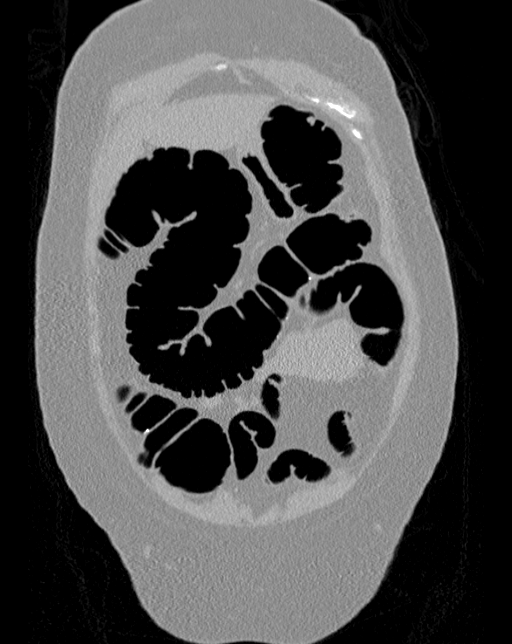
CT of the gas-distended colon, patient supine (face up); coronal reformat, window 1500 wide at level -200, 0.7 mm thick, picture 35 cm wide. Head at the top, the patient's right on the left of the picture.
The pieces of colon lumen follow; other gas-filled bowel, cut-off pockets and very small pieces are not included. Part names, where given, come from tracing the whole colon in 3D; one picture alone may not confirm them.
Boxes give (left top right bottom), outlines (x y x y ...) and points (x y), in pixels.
Colon lumen: 11 pieces.
| Part | Side | Place | Width | Content |
| --- | --- | --- | --- | --- |
| colonic loop | on the patient's right | (100 239 117 255) | 0.7 cm | gas-filled, no fluid |
| colonic loop | on the patient's right | (105 231 126 251) | 0.4 cm | gas-filled, no fluid |
| colonic loop | on the patient's right | outline (171 148 187 151 189 170 196 152 217 153 228 170 245 179 251 199 244 214 246 236 232 245 240 253 231 277 224 286 213 283 216 293 206 305 178 306 195 311 195 325 181 339 156 348 180 344 183 356 195 335 210 347 204 324 227 307 244 320 237 302 248 290 274 314 259 285 286 306 276 317 274 339 261 351 261 364 250 368 252 376 238 371 234 388 221 378 224 389 212 396 201 388 199 396 191 389 186 397 150 381 127 341 132 332 127 310 140 308 129 305 128 288 142 286 136 274 153 266 151 255 165 247 171 228 195 219 197 211 172 223 152 209 158 228 140 246 106 224 124 174 138 160 149 162 155 150) | 4.5 cm | gas only |
| colonic loop | on the patient's right | (127 393 143 410) | 0.6 cm | gas-filled, no fluid |
| colonic loop | on the patient's right | outline (155 395 171 400 175 405 174 408 150 428 139 430 133 425 132 417 149 398) | 1.6 cm | filled with gas |
| colonic loop | on the patient's right | outline (181 409 194 410 196 416 161 445 153 454 149 465 145 464 145 459 149 454 149 451 145 446 147 437 157 427 163 424 173 413) | 1.1 cm | gas-filled, no fluid |
| colonic loop | on the patient's right | (155 419 229 492) | 4.0 cm | filled with gas |
| colonic loop | near the midline | outline (276 246 282 247 307 274 307 280 296 288 292 295 284 294 259 277 258 268 261 261) | 2.4 cm | gas-filled, no fluid |
| colonic loop | on the patient's left | (262 105 341 212) | 4.1 cm | filled with gas |
| colonic loop | on the patient's left | (287 214 370 273) | 3.6 cm | gas only |
| colonic loop | on the patient's left | outline (356 263 381 269 394 286 401 304 398 340 385 364 365 353 362 342 369 334 383 336 392 329 359 325 351 314 350 304 359 294 361 284 345 301 339 291 334 303 326 309 311 305 312 293 317 291 321 280 332 278) | 3.0 cm | filled with gas |